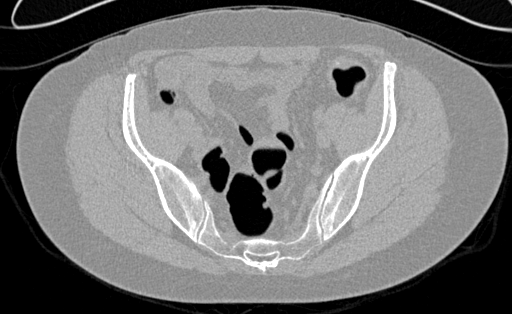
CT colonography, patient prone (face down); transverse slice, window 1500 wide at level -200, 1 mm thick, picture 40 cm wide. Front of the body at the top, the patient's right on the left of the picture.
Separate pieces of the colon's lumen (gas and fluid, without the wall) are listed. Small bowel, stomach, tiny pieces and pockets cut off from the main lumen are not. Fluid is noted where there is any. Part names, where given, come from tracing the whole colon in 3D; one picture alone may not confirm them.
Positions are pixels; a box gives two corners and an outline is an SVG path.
The slice lies about 7 cm below the iliac crests. Colon lumen: 4 pieces.
Sigmoid colon, near the midline, at x1=227 y1=174 x2=271 y2=235: 2.6 cm wide. Sigmoid colon, near the midline, at x1=252 y1=150 x2=285 y2=173: 1.5 cm wide. Sigmoid colon, near the midline, at x1=267 y1=171 x2=281 y2=188: 0.7 cm wide. Sigmoid colon, on the patient's left, at outline M354 67L361 68L364 73V77L353 84L351 93L344 96L337 89V83L333 75V72L336 69L346 71Z: 1.4 cm wide.